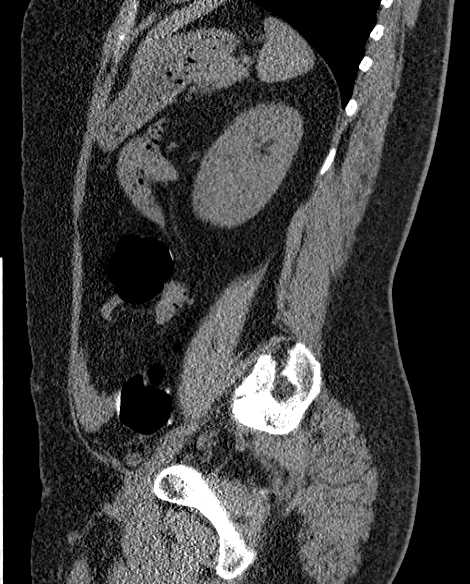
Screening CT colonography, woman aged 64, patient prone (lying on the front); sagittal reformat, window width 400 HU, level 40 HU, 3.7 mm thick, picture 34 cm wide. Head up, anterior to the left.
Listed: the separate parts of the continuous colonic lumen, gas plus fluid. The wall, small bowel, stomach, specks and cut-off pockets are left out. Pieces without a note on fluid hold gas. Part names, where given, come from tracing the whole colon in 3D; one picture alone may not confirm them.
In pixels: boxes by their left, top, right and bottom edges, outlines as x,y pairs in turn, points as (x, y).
The plane lies 6 cm left of the midline. Colon lumen: 2 pieces.
1. Transverse colon: (l=109, t=239, r=170, b=302); 3.2 cm wide.
2. Sigmoid colon: outline (137,378,140,379,145,396,149,395,150,389,155,390,163,394,168,402,167,413,163,421,160,421,149,432,147,430,143,432,125,424,121,418,122,415,118,414,117,410,116,394,123,391,129,382); 2.5 cm wide; fluid fills about 5%, about 200 HU, up to 6 mm deep, fluid at (l=115, t=391, r=122, b=414).